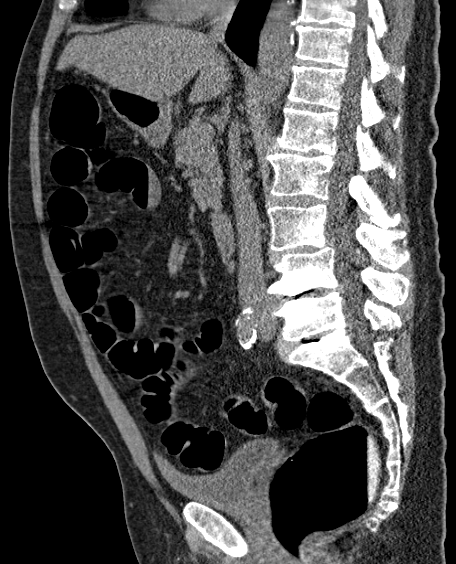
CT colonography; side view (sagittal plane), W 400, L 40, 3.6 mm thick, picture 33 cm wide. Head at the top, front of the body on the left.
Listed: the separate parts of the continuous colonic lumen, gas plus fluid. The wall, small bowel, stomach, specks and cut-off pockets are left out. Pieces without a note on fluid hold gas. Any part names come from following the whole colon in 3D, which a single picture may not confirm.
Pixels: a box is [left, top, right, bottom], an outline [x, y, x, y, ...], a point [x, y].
Patient supine: fluid settles along the back wall.
The plane lies in the midline. The open lumen of the colon shows in 8 places.
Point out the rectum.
Outline [353, 427, 360, 428, 364, 438, 373, 439, 380, 459, 373, 499, 365, 501, 363, 509, 352, 518, 331, 528, 307, 531, 290, 550, 276, 530, 273, 489, 279, 472, 311, 441], 6.0 cm wide, about 10% fluid, about 180 HU, up to 12 mm deep, fluid at [364, 438, 380, 501].
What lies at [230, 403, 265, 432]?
Sigmoid colon, 1.3 cm wide.
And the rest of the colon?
Transverse colon, [51, 86, 103, 146], 3.2 cm wide.
Sigmoid colon, [144, 377, 167, 392], 0.9 cm wide.
Sigmoid colon, [144, 396, 166, 421], 1.2 cm wide.
Sigmoid colon, outline [175, 425, 188, 426, 191, 430, 201, 428, 207, 437, 213, 433, 220, 434, 223, 445, 218, 463, 210, 468, 200, 464, 190, 466, 184, 464, 182, 455, 191, 447, 192, 437, 186, 436, 176, 452, 171, 452, 163, 439, 166, 430], 2.1 cm wide.
Sigmoid colon, outline [274, 379, 283, 380, 289, 384, 302, 398, 302, 415, 300, 421, 294, 426, 286, 427, 280, 423, 277, 413, 283, 402, 277, 399, 272, 400, 267, 395, 269, 382], 1.7 cm wide.
Rectosigmoid region, [310, 393, 349, 429], 2.4 cm wide.